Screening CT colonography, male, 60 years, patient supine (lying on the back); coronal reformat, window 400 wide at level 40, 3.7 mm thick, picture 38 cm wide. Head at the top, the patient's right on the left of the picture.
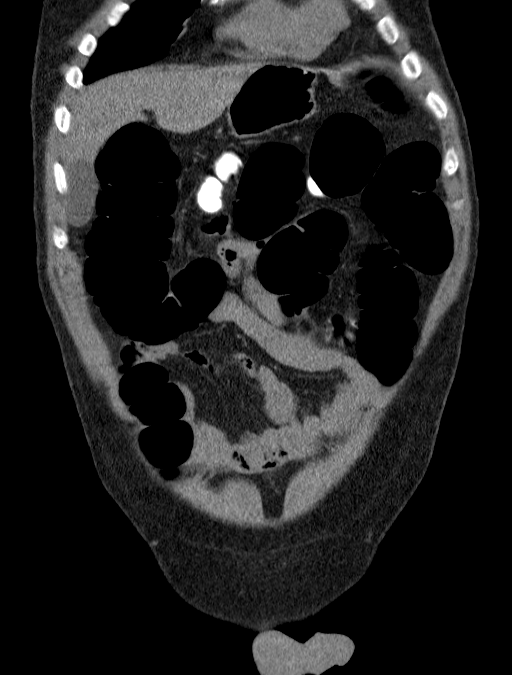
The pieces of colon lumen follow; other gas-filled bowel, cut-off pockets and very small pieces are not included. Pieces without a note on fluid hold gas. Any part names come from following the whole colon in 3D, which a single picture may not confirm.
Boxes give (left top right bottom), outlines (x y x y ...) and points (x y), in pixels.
Colon lumen: 11 pieces.
1. Transverse colon running into the hepatic flexure, on the patient's right: outline (131 126 131 139 156 131 179 168 176 176 159 176 151 184 172 182 175 189 172 210 151 216 172 223 170 234 160 236 168 241 167 255 153 258 166 275 158 304 170 298 179 311 190 310 173 282 194 263 212 263 222 273 220 295 202 319 154 341 118 331 86 281 87 262 96 258 87 239 102 233 95 227 101 217 111 222 117 215 102 213 99 198 113 198 104 186 114 188 123 178 115 167 102 179 97 161 118 132); 5.0 cm wide.
2. Ascending colon near the cecum, on the patient's right: outline (141 365 157 366 161 368 165 372 165 380 129 402 122 393 121 385 128 372); 2.0 cm wide.
3. Cecum-ascending junction, on the patient's right: outline (166 385 174 386 181 395 183 411 177 417 149 423 139 413 134 411 132 407 164 388); 2.3 cm wide.
4. Cecum near the ascending colon, on the patient's right: (142 422 190 465); 3.0 cm wide.
5. Transverse colon, on the patient's right: (200 180 218 209); 1.2 cm wide; fluid-filled, almost no gas, tagged (1210 HU).
6. Transverse colon, near the midline: (214 152 240 179); 1.7 cm wide; filled with fluid, tagged bright, near 840 HU.
7. Sigmoid colon, near the midline: (234 146 303 237); 3.8 cm wide.
8. Sigmoid colon, on the patient's left: outline (320 212 340 217 345 225 345 238 339 249 330 244 327 247 337 256 332 270 315 270 325 281 322 292 303 305 291 306 284 299 295 293 267 288 259 275 259 261 271 240 291 227 304 235 307 230 300 222); 4.1 cm wide.
9. Transverse colon, on the patient's left: (311 114 382 195); 4.4 cm wide.
10. Sigmoid colon near the descending colon, on the patient's left: (359 252 416 381); 3.8 cm wide.
11. Descending colon, on the patient's left: outline (417 143 432 147 438 168 432 186 415 186 407 193 415 197 433 195 441 203 449 227 449 258 443 268 434 271 412 264 402 253 403 247 395 246 388 238 388 230 371 218 362 199 384 161 403 147); 4.1 cm wide.